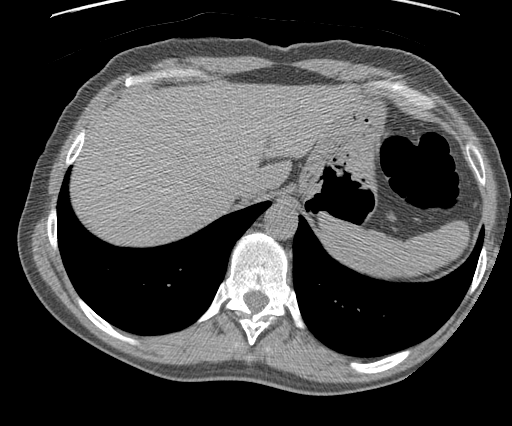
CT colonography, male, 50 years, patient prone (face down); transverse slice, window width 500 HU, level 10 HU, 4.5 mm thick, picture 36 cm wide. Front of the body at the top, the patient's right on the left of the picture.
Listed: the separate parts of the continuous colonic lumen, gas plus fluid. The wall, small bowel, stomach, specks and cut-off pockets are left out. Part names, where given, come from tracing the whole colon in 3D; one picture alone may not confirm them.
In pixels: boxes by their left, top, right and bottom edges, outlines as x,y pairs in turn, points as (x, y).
The slice lies about 18 cm above the iliac crests. Colon lumen: one piece.
Colon, on the patient's left, at (l=381, t=134, r=457, b=205): 3.6 cm wide, no fluid.
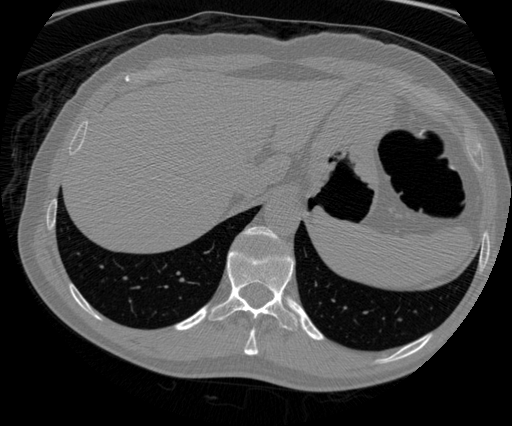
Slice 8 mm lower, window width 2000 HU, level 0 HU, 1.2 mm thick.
Colon lumen: one piece.
Colon, on the patient's left, at (l=378, t=131, r=463, b=216): 3.5 cm wide, filled with gas.
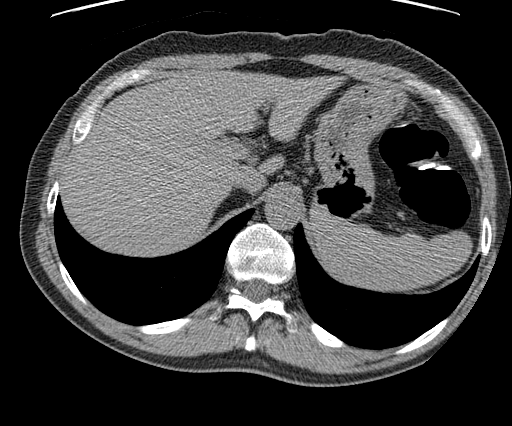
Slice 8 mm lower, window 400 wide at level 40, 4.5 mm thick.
Colon lumen: 2 pieces.
Colon, on the patient's left, at outline (409,126,415,127,421,133,439,134,446,142,445,153,441,154,439,148,434,145,429,154,392,165,381,153,382,138,390,130,403,129): 2.2 cm wide, gas-filled, no fluid. Colon, on the patient's left, at (l=398, t=170, r=469, b=224): 3.5 cm wide, gas-filled; some tagged residue lies along the wall.